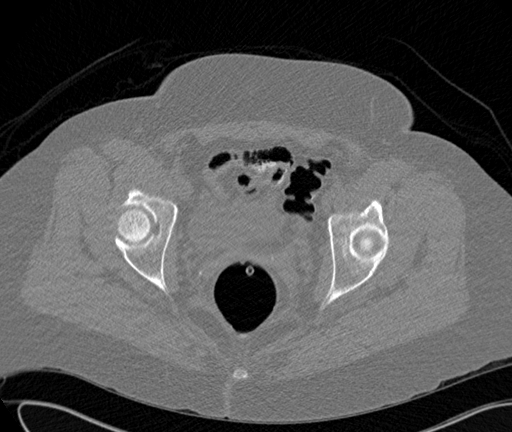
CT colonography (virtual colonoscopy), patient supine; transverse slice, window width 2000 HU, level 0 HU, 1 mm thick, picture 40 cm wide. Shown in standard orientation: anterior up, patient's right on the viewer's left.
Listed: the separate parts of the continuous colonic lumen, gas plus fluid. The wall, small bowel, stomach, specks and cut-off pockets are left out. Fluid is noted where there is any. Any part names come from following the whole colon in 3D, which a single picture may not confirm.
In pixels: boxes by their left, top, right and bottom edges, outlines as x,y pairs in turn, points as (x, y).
The slice lies about 13 cm below the top of the iliac crests. 2 separate pieces of colon lumen.
| Part | Side | Place | Width |
| --- | --- | --- | --- |
| rectum | near the midline | (l=215, t=264, r=275, b=331) | 3.9 cm |
| sigmoid colon | on the patient's left | outline (322,161,327,161,329,167,324,166,323,174,314,168,311,170,313,175,319,180,320,185,317,188,312,188,308,192,310,197,305,196,303,199,306,204,312,205,313,210,298,212,285,209,284,204,287,200,295,200,293,193,285,192,285,190,290,187,291,174,295,172,299,166,305,170,309,170,311,162,317,164) | 1.8 cm |